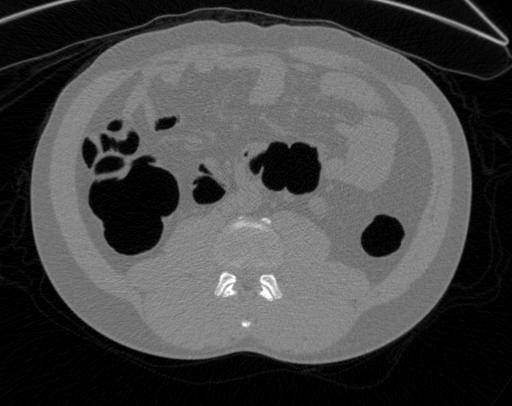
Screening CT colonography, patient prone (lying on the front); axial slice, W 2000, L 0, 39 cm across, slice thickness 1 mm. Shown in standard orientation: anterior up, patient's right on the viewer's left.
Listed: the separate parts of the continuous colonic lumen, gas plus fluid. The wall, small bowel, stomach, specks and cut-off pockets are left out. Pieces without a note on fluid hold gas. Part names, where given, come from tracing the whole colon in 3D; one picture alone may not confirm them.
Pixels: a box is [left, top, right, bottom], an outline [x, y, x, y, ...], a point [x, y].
Level: about 6 cm above the iliac crests. 4 separate pieces of colon lumen.
1. Cecum near the ascending colon, on the patient's right: outline [142, 157, 152, 159, 146, 163, 149, 166, 172, 176, 178, 196, 174, 209, 159, 217, 162, 228, 156, 242, 128, 254, 108, 242, 104, 222, 93, 211, 89, 196, 95, 182, 122, 180, 134, 161]; 4.5 cm wide.
2. Cecum, on the patient's right: [96, 157, 121, 172]; 1.0 cm wide.
3. Sigmoid colon, on the patient's left: [251, 143, 319, 193]; 3.1 cm wide.
4. Descending colon, on the patient's left: [362, 215, 403, 255]; 2.6 cm wide.